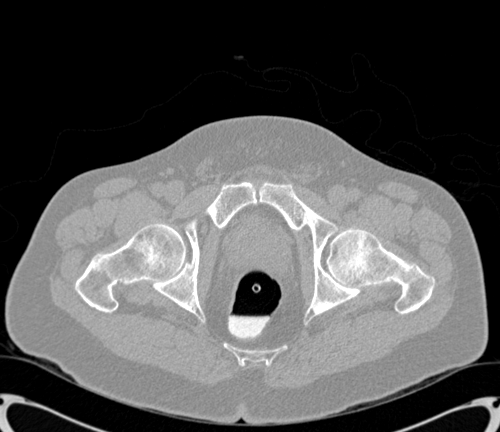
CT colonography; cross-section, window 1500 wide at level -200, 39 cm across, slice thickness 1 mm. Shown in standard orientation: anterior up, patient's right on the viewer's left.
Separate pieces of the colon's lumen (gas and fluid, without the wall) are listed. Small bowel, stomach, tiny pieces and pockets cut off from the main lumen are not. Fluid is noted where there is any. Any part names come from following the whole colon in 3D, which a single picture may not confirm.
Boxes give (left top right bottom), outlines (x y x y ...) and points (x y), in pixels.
The fluid lies against the back wall of the bowel, so the patient is supine (face up).
Level: about 15 cm below the top of the iliac crests. One piece of colon lumen.
Rectum, near the midline, at (229 273 280 338): 3.2 cm wide, fluid fills about 35%, contrast-tagged, about 470 HU, up to 21 mm deep, fluid at (229 312 270 338).
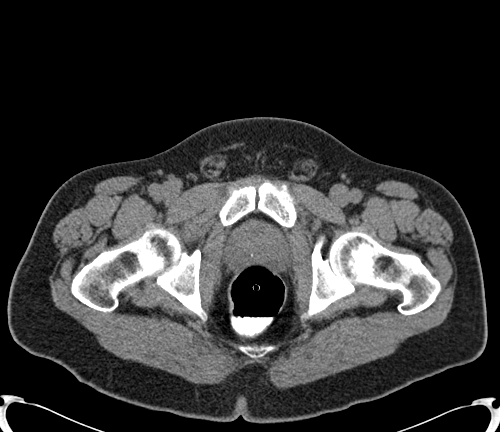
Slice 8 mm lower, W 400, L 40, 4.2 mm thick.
Colon lumen: one piece.
Rectum, near the midline, at (232 269 283 336): 3.7 cm wide, 30% of it is fluid, tagged bright, near 440 HU, up to 19 mm deep, fluid at (232 313 274 336).
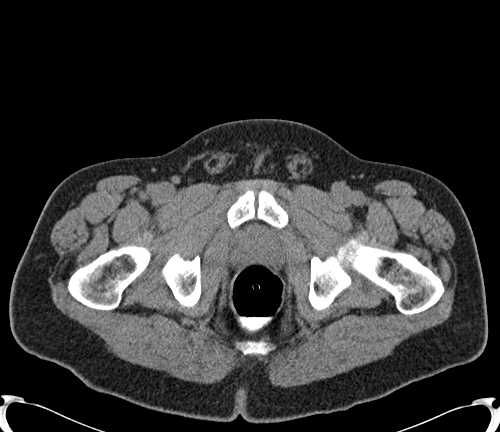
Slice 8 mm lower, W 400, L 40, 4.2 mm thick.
Colon lumen: one piece.
Rectum, near the midline, at (235 268 280 329): 3.4 cm wide, fluid fills about 15%, tagged (420 HU), up to 13 mm deep, fluid at (239 314 271 329).